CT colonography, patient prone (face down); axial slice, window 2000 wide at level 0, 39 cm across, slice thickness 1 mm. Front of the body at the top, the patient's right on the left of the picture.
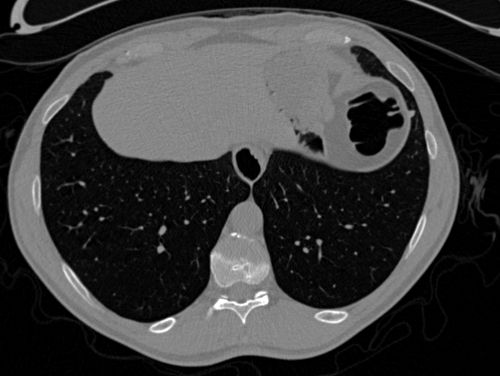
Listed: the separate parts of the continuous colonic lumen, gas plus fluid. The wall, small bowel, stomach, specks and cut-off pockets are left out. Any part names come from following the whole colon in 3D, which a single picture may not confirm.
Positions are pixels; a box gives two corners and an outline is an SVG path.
The slice lies about 20 cm above the iliac crests. Colon lumen: one piece.
1. Left colic (splenic) flexure, on the patient's left: outline M367 93H371L382 103L390 98L393 99L395 102L390 106L398 109L388 110L386 115L391 117L399 114L402 117L401 125L390 127L386 131L383 146L372 154H364L357 149L356 145L362 142L350 138L353 125L348 117L351 108L368 101L366 99L350 102Z; 2.8 cm wide; gas only.